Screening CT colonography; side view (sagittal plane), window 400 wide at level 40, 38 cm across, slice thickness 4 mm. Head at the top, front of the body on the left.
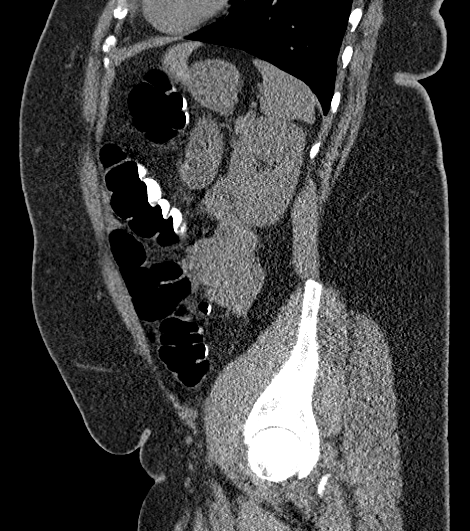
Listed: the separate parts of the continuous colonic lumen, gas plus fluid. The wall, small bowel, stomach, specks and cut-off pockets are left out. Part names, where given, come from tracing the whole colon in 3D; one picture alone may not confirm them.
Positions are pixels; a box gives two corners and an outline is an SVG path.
Patient supine (face up): fluid settles along the posterior wall.
The plane lies 8 cm left of the midline. Colon lumen: 4 pieces.
| Part | Place | Width | Content |
| --- | --- | --- | --- |
| colonic loop | x1=102 y1=147 x2=122 y2=164 | 1.2 cm | gas-filled, no fluid |
| colonic loop | outline M128 163L141 165V176L156 181L160 196L148 205L154 209L160 200H167L168 209L175 208L180 216L177 221L179 226L171 230L173 238L165 243L160 241V229L144 236L131 227V222L136 218L134 215L124 218L113 207L115 192L108 187L107 175Z | 3.2 cm | fluid fills about 20%, tagged (920 HU), fluid at x1=135 y1=165 x2=160 y2=204 and x1=158 y1=200 x2=180 y2=229 |
| colonic loop | outline M154 74L163 78L166 85L163 93L167 97L177 93L185 99L186 107L177 110L188 115L187 121H184L180 127L169 126L171 133L156 139L151 137L150 133L157 129L155 127L141 129L135 122L136 117L129 103L134 89L144 85L152 89L157 87L148 79Z | 3.0 cm | under 5% fluid, contrast-tagged, about 600 HU, up to 6 mm deep, fluid at x1=179 y1=100 x2=186 y2=109 and x1=184 y1=113 x2=188 y2=121 |
| colonic loop | outline M170 319L192 324L196 330H188L187 334L189 336L199 335L201 339L190 342L193 347L203 345L204 350L203 355L197 356L193 363L196 366L204 362L205 364L204 370L192 385H188L180 377L179 372L169 367L160 355L161 347L175 349L178 346L176 342H162V336L170 332L162 330V325Z | 2.0 cm | gas only |